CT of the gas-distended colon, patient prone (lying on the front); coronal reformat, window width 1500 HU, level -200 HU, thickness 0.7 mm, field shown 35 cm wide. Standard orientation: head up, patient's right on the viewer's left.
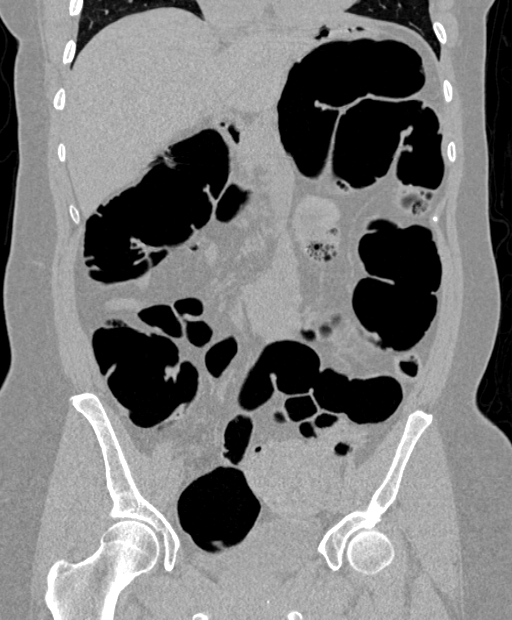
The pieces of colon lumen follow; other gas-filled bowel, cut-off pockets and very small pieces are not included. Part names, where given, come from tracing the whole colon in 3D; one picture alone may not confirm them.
In pixels: boxes by their left, top, right and bottom edges, outlines as x,y pairs in turn, points as (x, y).
The open lumen of the colon shows in 10 places.
1. Colonic loop, on the patient's right: outline (208,129,221,137,227,149,228,167,216,198,208,183,201,188,211,205,205,224,197,228,192,222,186,239,160,246,131,235,129,248,140,249,136,254,143,254,132,264,147,264,142,274,112,282,93,278,90,271,101,269,96,264,86,264,95,257,84,255,87,221,94,214,101,218,99,206,106,206,135,187,153,166,162,162,174,169,178,163,169,155,169,147); 4.6 cm wide; gas only.
2. Colonic loop, on the patient's right: outline (114,321,148,337,166,337,175,345,177,361,164,366,165,382,171,378,176,383,185,362,197,373,191,399,182,401,167,417,151,426,135,424,130,409,110,389,108,379,117,364,112,363,102,374,97,361,93,335,100,328,117,328); 3.5 cm wide; filled with gas.
3. Colonic loop, near the midline: (l=178, t=466, r=259, b=550); 4.6 cm wide; gas only.
4. Colonic loop, near the midline: outline (231,185,236,186,242,192,246,192,246,198,238,206,237,210,231,218,227,220,220,220,217,218,216,214,218,202,227,188); 1.4 cm wide; gas-filled, no fluid.
5. Colonic loop, on the patient's left: outline (282,341,304,344,313,350,320,373,330,369,349,382,393,378,401,391,399,403,383,420,357,422,343,411,321,407,312,386,305,392,280,390,277,375,271,371,270,396,253,408,244,407,240,393,249,372,268,345); 3.0 cm wide; gas only.
6. Colonic loop, on the patient's left: outline (359,40,407,45,420,58,423,84,404,97,380,97,368,91,338,106,315,99,314,107,337,114,322,167,316,175,307,176,284,148,279,129,278,104,289,72,320,45); 4.3 cm wide; gas only.
7. Colonic loop, on the patient's left: (l=290, t=197, r=340, b=248); 2.8 cm wide; filled with fluid, not tagged, about 60 HU.
8. Colonic loop, on the patient's left: (l=333, t=99, r=443, b=189); 4.2 cm wide; gas-filled, no fluid.
9. Colonic loop, on the patient's left: (l=353, t=220, r=440, b=350); 4.0 cm wide; gas only.
10. Colonic loop, on the patient's left: (l=400, t=362, r=416, b=376); 0.8 cm wide; filled with gas.